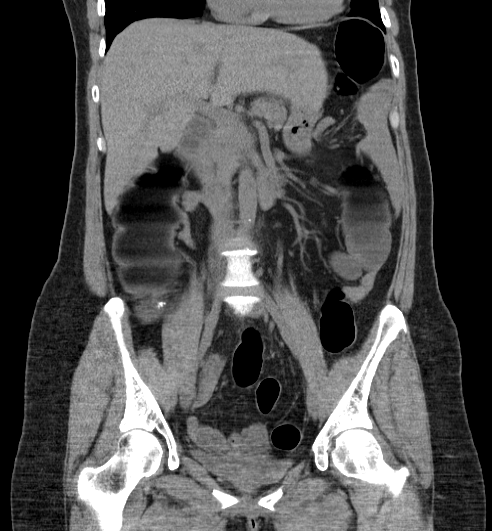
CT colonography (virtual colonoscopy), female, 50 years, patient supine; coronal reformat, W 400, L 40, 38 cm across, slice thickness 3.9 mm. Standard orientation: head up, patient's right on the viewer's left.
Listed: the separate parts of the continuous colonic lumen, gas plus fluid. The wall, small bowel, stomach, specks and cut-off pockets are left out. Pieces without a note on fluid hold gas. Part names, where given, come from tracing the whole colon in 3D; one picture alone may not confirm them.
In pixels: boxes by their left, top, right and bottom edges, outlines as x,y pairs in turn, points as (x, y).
The open lumen of the colon shows in 8 places.
1. Ascending colon, on the patient's right: (l=111, t=174, r=190, b=290); 4.8 cm wide; both gas and fluid.
2. Upper cecum or lowest ascending colon, on the patient's right: (l=137, t=301, r=163, b=317); 1.3 cm wide; fluid-filled, almost no gas, not tagged, about 40 HU.
3. Sigmoid colon, near the midline: (l=234, t=333, r=260, b=384); 2.0 cm wide.
4. Sigmoid colon, near the midline: (l=257, t=380, r=278, b=411); 1.4 cm wide.
5. Sigmoid colon, on the patient's left: (l=272, t=427, r=298, b=448); 1.7 cm wide.
6. Sigmoid-descending junction, on the patient's left: (l=321, t=303, r=353, b=350); 2.5 cm wide.
7. Transverse colon, on the patient's left: outline (350,177,374,178,383,189,394,218,390,230,391,249,383,264,374,269,350,270,353,275,347,277,330,267,329,261,334,257,344,260,365,258,363,253,347,249,347,236,339,221,346,194,338,185,342,178); 4.0 cm wide; both gas and fluid.
8. Splenic flexure running into the transverse colon, on the patient's left: (l=336, t=20, r=382, b=78); 3.5 cm wide.